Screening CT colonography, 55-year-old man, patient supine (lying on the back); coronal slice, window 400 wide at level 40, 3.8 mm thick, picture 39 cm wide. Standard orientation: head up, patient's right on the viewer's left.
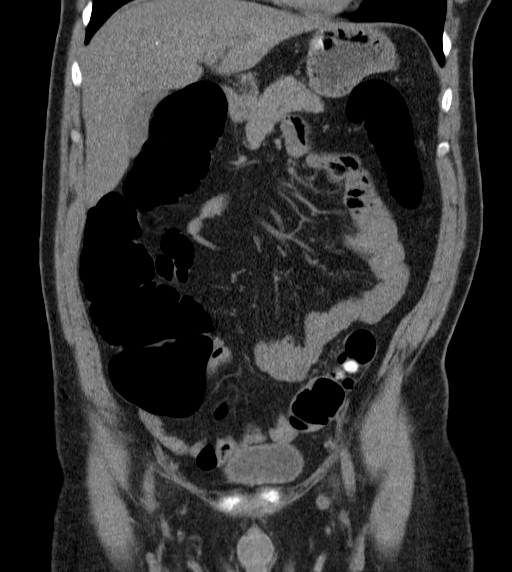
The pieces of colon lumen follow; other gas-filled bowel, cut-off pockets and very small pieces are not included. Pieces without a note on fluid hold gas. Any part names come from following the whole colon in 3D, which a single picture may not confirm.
Boxes give (left top right bottom), outlines (x y x y ...) and points (x y), in pixels.
6 separate pieces of colon lumen.
Ascending colon near the cecum, on the patient's right, at outline (111 194 131 205 138 232 129 238 129 243 142 247 151 261 153 274 135 289 151 284 154 290 170 288 177 294 177 306 186 298 200 307 208 318 208 328 132 345 105 337 92 316 92 306 104 299 89 298 81 266 90 211 104 214 106 211 99 203): 4.5 cm wide. Cecum, on the patient's right, at (112 337 211 414): 4.8 cm wide. Hepatic flexure running into the ascending colon, on the patient's right, at outline (200 83 219 89 225 101 221 131 211 135 215 139 212 146 204 145 201 150 208 154 206 171 195 178 197 182 191 190 175 191 172 199 140 207 126 194 125 187 133 173 152 183 135 163 141 155 149 155 144 147 150 139 164 141 151 132 153 120 160 116 156 110 169 97): 4.3 cm wide. Sigmoid colon, on the patient's left, at outline (321 379 332 383 342 393 340 403 332 413 328 412 325 415 323 422 309 420 306 416 294 410 294 406 300 396 306 392 310 393 318 380): 2.2 cm wide. Descending colon running into the left colic (splenic) flexure, on the patient's left, at outline (371 82 387 85 404 103 419 179 417 196 412 201 401 199 394 191 390 173 367 127 369 115 354 120 347 111 355 89): 3.1 cm wide. Sigmoid colon, on the patient's left, at (349 332 373 359): 1.6 cm wide.